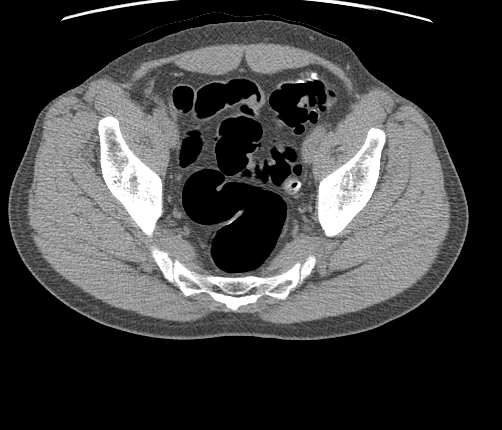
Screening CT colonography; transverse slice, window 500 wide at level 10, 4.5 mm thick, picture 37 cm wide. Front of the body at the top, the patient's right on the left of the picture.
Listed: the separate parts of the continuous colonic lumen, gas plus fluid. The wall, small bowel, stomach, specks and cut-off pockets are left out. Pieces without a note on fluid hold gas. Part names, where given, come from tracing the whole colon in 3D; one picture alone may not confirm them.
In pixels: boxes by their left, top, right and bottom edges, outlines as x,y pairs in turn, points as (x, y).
The fluid lies against the anterior wall of the bowel, so the patient is prone.
The slice lies about 10 cm below the iliac crests. The open lumen of the colon shows in 4 places.
Rectum near the sigmoid colon, across the midline, at outline (205,170,216,171,222,177,214,186,217,193,233,183,274,194,283,201,285,215,275,242,255,266,230,271,215,261,222,230,239,219,248,204,226,218,206,223,193,219,186,211,185,185,192,176): 3.5 cm wide. Sigmoid colon, near the midline, at (l=216, t=118, r=260, b=173): 2.1 cm wide. Sigmoid colon, on the patient's left, at outline (311,74,315,74,318,78,316,84,324,95,323,99,318,92,315,92,312,96,314,102,312,104,309,93,306,92,300,95,294,107,306,111,305,119,303,121,298,120,294,125,289,125,282,118,281,113,272,106,270,98,275,91,281,91,284,85,291,85,292,82,306,78): 1.7 cm wide, about 15% fluid, near 170 HU, up to 9 mm deep, fluid at (l=292, t=74, r=318, b=85). Sigmoid colon, on the patient's left, at outline (277,156,286,164,288,170,284,178,278,183,273,180,271,174,272,167,276,166,278,163,276,159): 1.1 cm wide.